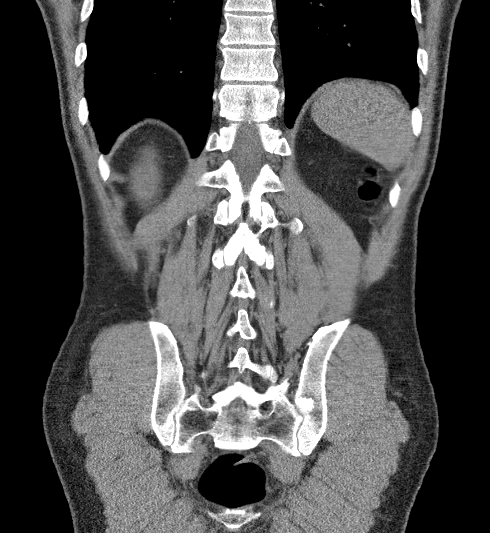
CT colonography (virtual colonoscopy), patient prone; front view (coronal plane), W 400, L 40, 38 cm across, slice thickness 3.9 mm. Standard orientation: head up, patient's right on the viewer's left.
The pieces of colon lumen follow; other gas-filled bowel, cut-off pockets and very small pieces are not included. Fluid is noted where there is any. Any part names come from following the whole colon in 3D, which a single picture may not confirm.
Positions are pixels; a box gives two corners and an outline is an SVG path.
The open lumen of the colon shows in one place.
1. Rectum, near the midline: x1=201 y1=458 x2=262 y2=504; 2.9 cm wide.